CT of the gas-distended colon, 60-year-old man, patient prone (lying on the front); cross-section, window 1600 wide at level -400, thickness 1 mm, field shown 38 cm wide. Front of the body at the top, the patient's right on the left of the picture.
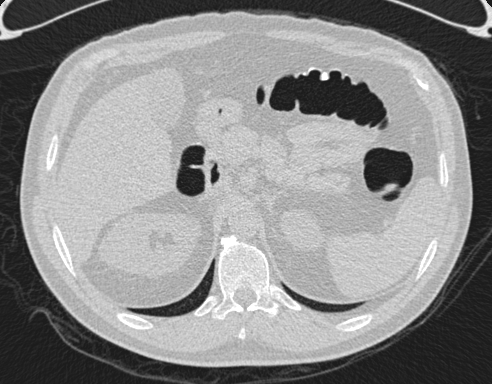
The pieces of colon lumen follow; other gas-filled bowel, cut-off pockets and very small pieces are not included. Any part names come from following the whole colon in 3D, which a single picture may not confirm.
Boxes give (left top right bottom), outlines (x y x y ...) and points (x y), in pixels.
Height: about 15 cm above the top of the iliac crests. Colon lumen: 4 pieces.
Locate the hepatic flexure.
On the patient's right, (177 146 203 195), 2.0 cm wide, no fluid.
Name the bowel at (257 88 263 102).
Transverse colon, 0.6 cm wide, gas-filled, no fluid.
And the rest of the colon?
Transverse colon near the left colic (splenic) flexure, on the patient's left, outline (311 71 319 72 320 81 328 80 330 73 337 71 342 80 348 77 351 85 364 83 381 102 385 111 383 118 371 126 371 120 359 124 354 118 339 116 336 111 329 114 305 113 300 110 297 98 288 110 271 106 271 95 280 79 290 76 297 79 300 75 308 76), 2.6 cm wide, gas, with bright residue at its wall.
Descending colon near the left colic (splenic) flexure, on the patient's left, (364 148 411 190), 2.7 cm wide, no fluid.
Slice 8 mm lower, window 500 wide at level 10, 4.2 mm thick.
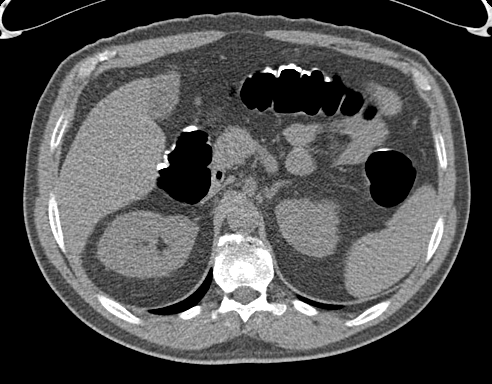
4 separate pieces of colon lumen.
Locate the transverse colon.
On the patient's left, (241 65 342 114), 3.4 cm wide, 10% of it is fluid, contrast-tagged, about 620 HU, fluid at (263 65 311 78); on the patient's left, (342 94 360 113), 1.2 cm wide, no fluid.
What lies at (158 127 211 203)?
Hepatic flexure, 3.3 cm wide, about 5% fluid, tagged (640 HU), up to 5 mm deep, fluid at (184 127 197 133) and (158 164 168 170).
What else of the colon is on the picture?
Descending colon near the left colic (splenic) flexure, on the patient's left, (366 152 414 205), 3.1 cm wide, gas only.
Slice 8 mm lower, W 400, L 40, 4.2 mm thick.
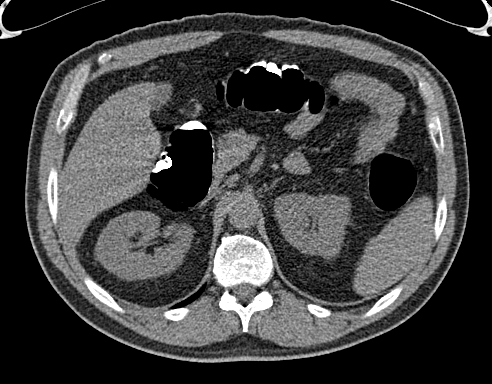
3 separate pieces of colon lumen.
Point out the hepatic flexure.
On the patient's right, (150 121 212 208), 4.0 cm wide, 10% of it is fluid, contrast-tagged, about 2400 HU, up to 14 mm deep, fluid at (180 121 205 130) and (152 157 171 174).
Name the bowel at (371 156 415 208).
Descending colon near the left colic (splenic) flexure, 3.2 cm wide, no fluid.
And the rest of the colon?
Transverse colon, near the midline, (228 62 322 111), 3.5 cm wide, about 10% fluid, contrast-tagged, about 1040 HU, fluid at (255 62 297 77).